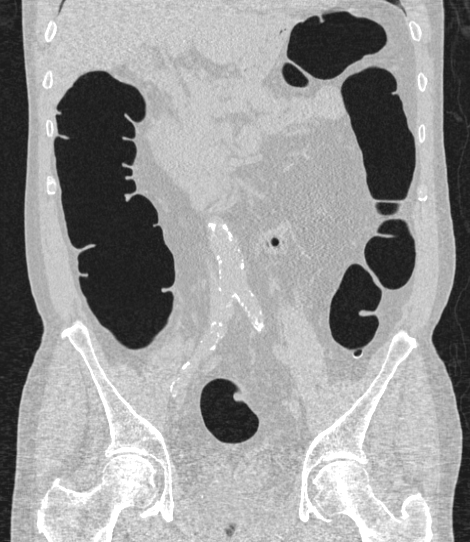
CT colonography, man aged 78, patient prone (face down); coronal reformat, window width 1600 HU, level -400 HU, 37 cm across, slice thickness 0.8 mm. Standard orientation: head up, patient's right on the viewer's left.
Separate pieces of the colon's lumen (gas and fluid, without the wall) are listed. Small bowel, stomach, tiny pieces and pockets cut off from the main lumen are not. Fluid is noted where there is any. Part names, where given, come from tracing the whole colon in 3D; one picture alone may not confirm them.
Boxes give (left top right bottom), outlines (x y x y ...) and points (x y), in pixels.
Colon lumen: 8 pieces.
1. Colon, on the patient's right: outline (91 72 107 73 143 99 140 120 123 114 134 135 121 138 135 148 131 164 121 163 131 170 124 178 135 185 123 196 126 202 136 195 150 202 157 216 152 226 160 227 173 260 173 282 160 288 171 293 169 314 139 347 121 342 94 314 80 283 89 275 80 272 78 257 96 244 71 242 62 203 54 143 70 137 59 133 57 107); 6.1 cm wide.
2. Colon, near the midline: (201 379 257 442); 3.2 cm wide.
3. Colon, on the patient's left: outline (286 64 291 65 302 74 307 80 304 85 293 85 286 80 283 74 283 68); 1.2 cm wide.
4. Colon, on the patient's left: (287 12 385 78); 4.2 cm wide.
5. Colon, on the patient's left: (330 264 380 348); 2.8 cm wide.
6. Colon, on the patient's left: (342 68 414 199); 4.1 cm wide.
7. Colon, on the patient's left: (365 220 414 288); 3.4 cm wide.
8. Colon, on the patient's left: (378 203 396 214); 0.9 cm wide.